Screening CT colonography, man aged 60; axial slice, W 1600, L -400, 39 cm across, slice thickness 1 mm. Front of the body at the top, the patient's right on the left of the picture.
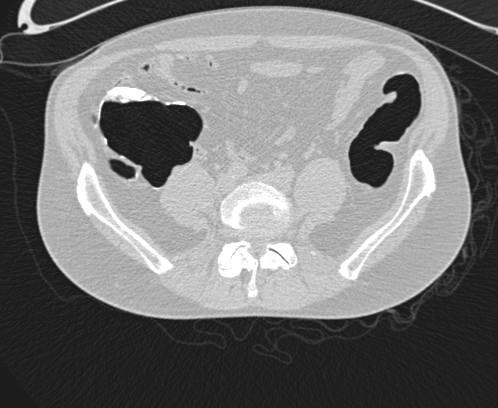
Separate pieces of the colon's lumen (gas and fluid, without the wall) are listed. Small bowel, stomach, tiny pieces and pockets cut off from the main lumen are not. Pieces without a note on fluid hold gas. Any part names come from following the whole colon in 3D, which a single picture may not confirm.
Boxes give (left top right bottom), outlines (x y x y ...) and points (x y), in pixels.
The fluid lies against the front wall of the bowel, so the patient is prone.
The slice lies about 2 cm below the top of the iliac crests. Colon lumen: 3 pieces.
Cecum, on the patient's right, at outline (115 87 139 89 163 105 185 102 201 120 196 138 188 141 192 148 190 158 175 164 159 186 144 176 141 164 108 145 100 126 102 101): 5.1 cm wide, fluid fills about 10%, tagged (1050 HU), up to 13 mm deep, fluid at (102 87 158 103) and (174 101 186 105). Cecum, on the patient's right, at outline (111 160 120 161 126 166 131 167 134 173 133 176 125 177 115 171 112 168 110 162): 0.9 cm wide. Sigmoid colon near the descending colon, on the patient's left, at outline (405 74 417 83 419 108 398 139 381 140 373 145 375 150 387 152 392 158 385 180 373 186 354 176 350 146 377 109 396 99 395 90 386 93 383 90 388 80): 2.7 cm wide.